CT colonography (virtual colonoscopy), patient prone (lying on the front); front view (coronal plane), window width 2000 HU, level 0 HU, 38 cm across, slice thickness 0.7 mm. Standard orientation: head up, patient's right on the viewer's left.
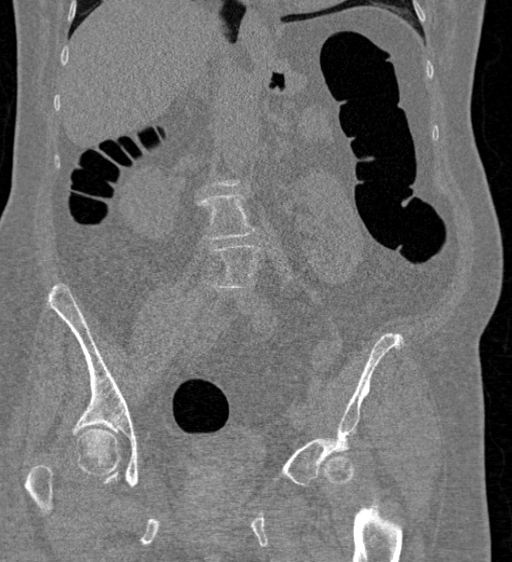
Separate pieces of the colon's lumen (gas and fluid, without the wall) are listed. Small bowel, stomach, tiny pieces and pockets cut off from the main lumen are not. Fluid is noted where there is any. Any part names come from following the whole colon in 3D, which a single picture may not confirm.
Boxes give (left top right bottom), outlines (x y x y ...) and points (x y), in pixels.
Colon lumen: 7 pieces.
1. Colon, on the patient's right: (70 193 106 223); 1.9 cm wide.
2. Colon, on the patient's right: (71 150 118 196); 2.1 cm wide.
3. Colon, on the patient's right: outline (107 140 116 143 131 162 129 165 119 163 99 147 100 143); 1.0 cm wide.
4. Colon, on the patient's right: (119 137 140 156); 0.8 cm wide.
5. Colon, on the patient's right: (139 128 158 147); 1.0 cm wide.
6. Colon, on the patient's right: (173 380 228 432); 3.7 cm wide.
7. Colon, on the patient's left: outline (339 32 358 33 386 53 384 60 392 65 398 93 396 106 403 111 415 163 414 178 408 184 411 194 400 205 404 208 414 197 418 198 434 210 444 228 444 240 424 261 414 262 401 254 402 244 391 248 377 241 359 213 355 188 365 180 357 177 357 163 372 162 376 157 367 154 358 158 353 151 351 143 356 136 347 136 339 117 341 106 348 100 336 99 321 68 322 47); 4.6 cm wide.